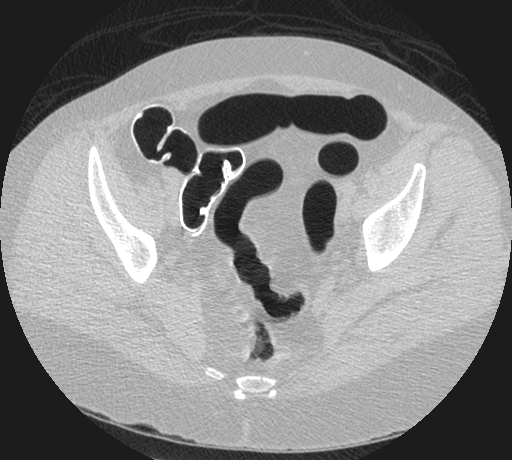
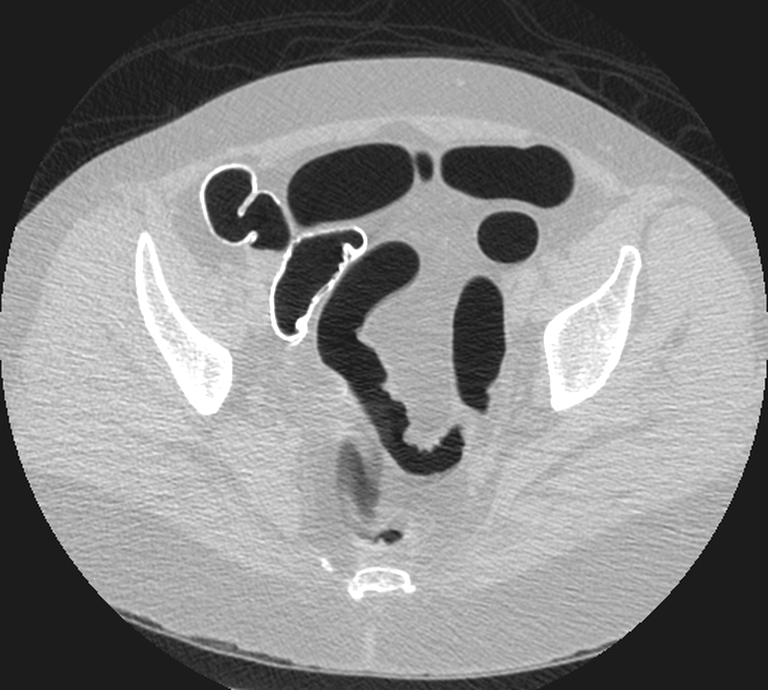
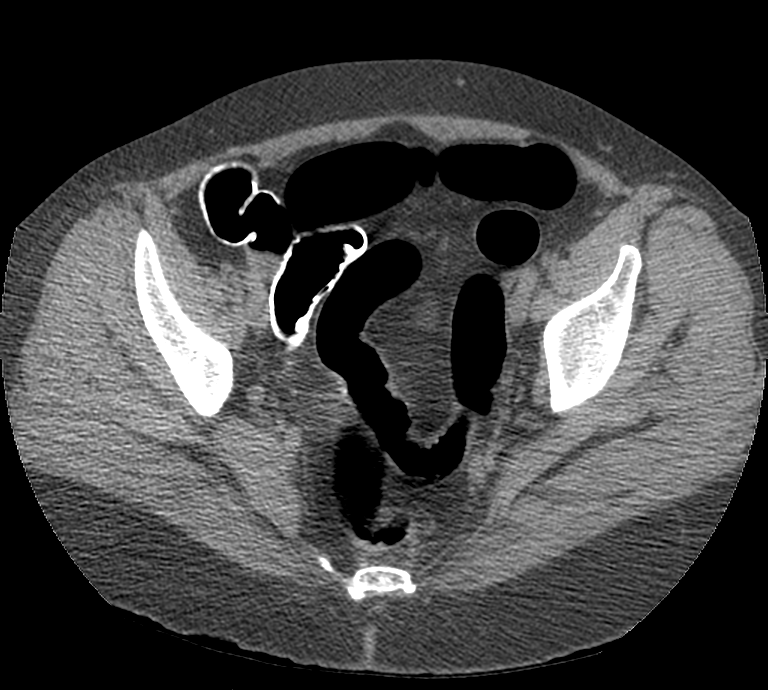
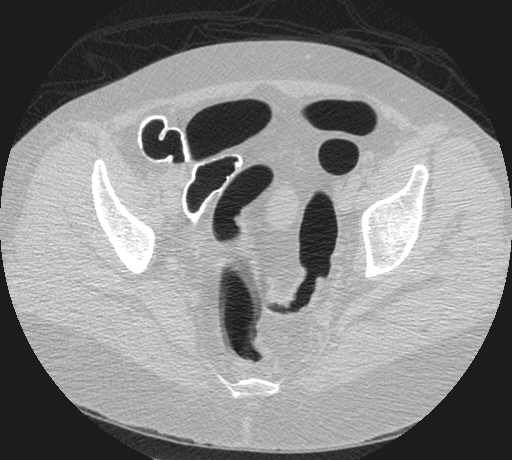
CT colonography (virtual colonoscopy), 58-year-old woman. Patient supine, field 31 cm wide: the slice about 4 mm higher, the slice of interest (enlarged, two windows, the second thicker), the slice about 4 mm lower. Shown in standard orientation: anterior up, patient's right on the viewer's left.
Height: about 10 cm below the iliac crests.
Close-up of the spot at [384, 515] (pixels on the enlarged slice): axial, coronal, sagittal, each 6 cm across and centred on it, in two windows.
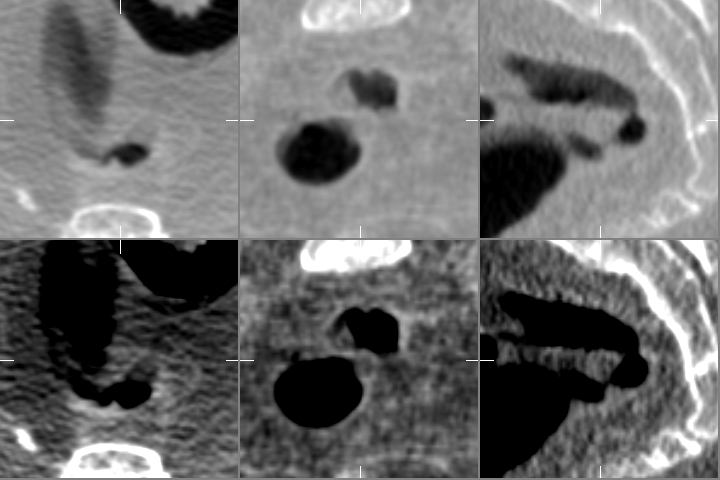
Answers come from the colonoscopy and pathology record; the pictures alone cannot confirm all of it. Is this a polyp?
Likely a fold or residue; no polyp is recorded here or elsewhere in this colon.